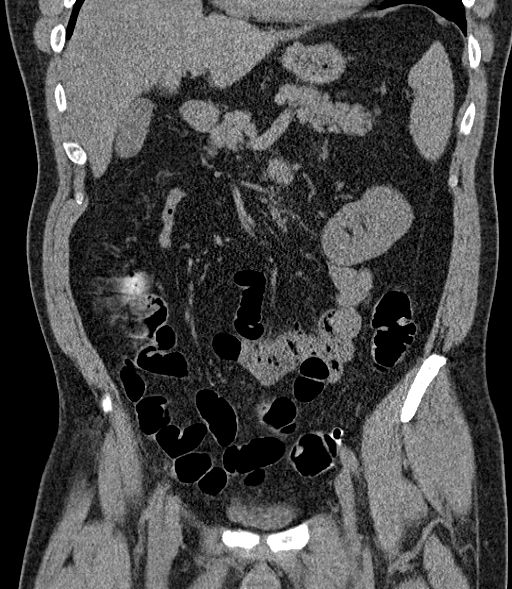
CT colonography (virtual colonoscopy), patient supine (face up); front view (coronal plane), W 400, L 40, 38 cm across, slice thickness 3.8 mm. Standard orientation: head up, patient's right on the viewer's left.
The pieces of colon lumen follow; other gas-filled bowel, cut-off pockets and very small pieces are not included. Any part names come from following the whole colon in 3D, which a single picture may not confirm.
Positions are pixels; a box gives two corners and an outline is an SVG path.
5 separate pieces of colon lumen.
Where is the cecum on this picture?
On the patient's right, x1=117 y1=272 x2=148 y2=295, 1.5 cm wide, mostly fluid.
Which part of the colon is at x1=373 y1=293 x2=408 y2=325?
Junction of the sigmoid and descending colon, 1.7 cm wide, no fluid.
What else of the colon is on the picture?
Sigmoid colon, near the midline, x1=268 y1=399 x2=294 y2=424, 1.7 cm wide, gas only.
Sigmoid colon, on the patient's left, outline M308 435H313L318 438L321 451L324 456L329 459V461L326 462V466L314 473L311 470H307L302 473L297 467L298 458L304 453L306 447V443L302 441V439Z, 1.7 cm wide, no fluid.
Junction of the sigmoid and descending colon, on the patient's left, outline M409 324L413 325L414 330L413 333L407 332L406 336L411 339L409 341L405 339L401 341L403 348L397 354V357L389 363L391 365L377 358L376 350L379 347L375 340L379 332L389 333L392 332L396 326L404 327Z, 1.8 cm wide, gas only.